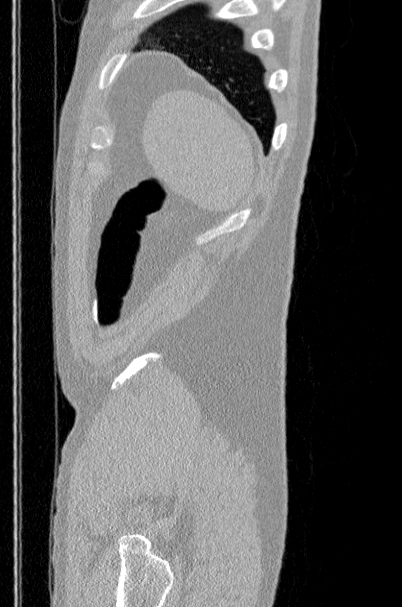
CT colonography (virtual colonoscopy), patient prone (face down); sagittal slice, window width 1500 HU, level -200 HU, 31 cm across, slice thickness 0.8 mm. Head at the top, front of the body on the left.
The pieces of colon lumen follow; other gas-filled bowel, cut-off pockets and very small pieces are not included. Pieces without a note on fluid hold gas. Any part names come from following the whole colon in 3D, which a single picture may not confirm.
Boxes give (left top right bottom), outlines (x y x y ...) and points (x y), in pixels.
The plane lies 13 cm left of the midline. Colon lumen: one piece.
1. Descending colon: outline (153 179 164 197 158 209 144 216 143 227 135 230 139 236 138 246 128 288 120 297 118 316 110 323 95 321 93 307 98 299 96 277 104 230 122 196 142 181); 2.9 cm wide; a little fluid, tagged bright, near 540 HU, up to 5 mm deep, fluid at (93 300 98 321).